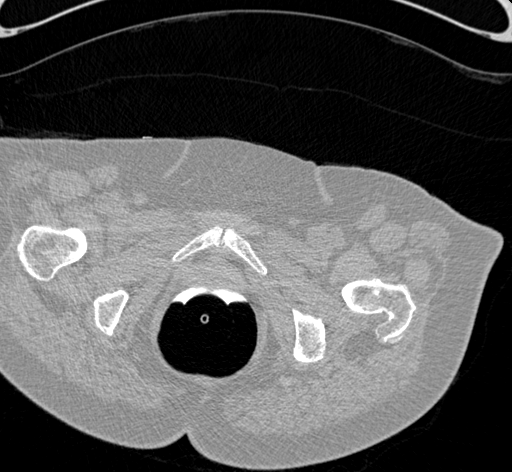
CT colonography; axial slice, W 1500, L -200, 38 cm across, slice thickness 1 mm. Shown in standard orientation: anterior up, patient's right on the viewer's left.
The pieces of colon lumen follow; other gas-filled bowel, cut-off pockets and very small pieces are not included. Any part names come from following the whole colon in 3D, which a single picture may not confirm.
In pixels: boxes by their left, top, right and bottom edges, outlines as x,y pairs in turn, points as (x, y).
Position: prone (face down), as the fluid layers on the anterior side.
Level: about 17 cm below the iliac crests. One piece of colon lumen.
| Part | Place | Width | Content |
| --- | --- | --- | --- |
| rectum | (l=158, t=287, r=256, b=376) | 6.3 cm | about 10% fluid, tagged bright, near 750 HU, up to 14 mm deep, fluid at (l=171, t=287, r=247, b=305) |